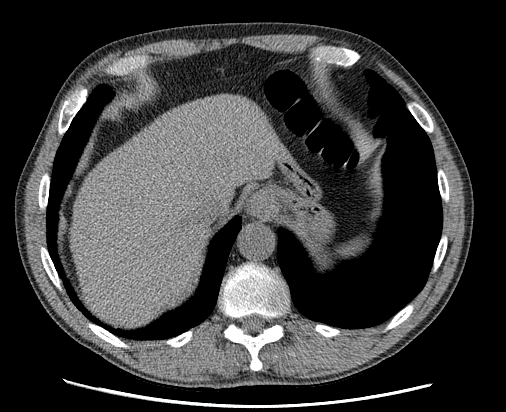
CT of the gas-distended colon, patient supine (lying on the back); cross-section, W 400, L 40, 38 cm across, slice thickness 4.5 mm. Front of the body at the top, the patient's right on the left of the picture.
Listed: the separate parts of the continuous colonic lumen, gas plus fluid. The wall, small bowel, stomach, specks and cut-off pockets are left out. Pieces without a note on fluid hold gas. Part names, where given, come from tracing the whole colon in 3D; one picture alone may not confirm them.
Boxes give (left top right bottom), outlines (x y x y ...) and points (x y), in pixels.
Level: about 16 cm above the top of the iliac crests. Colon lumen: 3 pieces.
| Part | Side | Place | Width |
| --- | --- | --- | --- |
| transverse colon | near the midline | (266 71 301 109) | 2.4 cm |
| left colic (splenic) flexure running into the transverse colon | on the patient's left | outline (305 98 307 99 309 109 311 110 311 112 313 112 313 115 306 128 303 132 300 133 299 131 293 128 293 125 289 126 285 118 285 115) | 1.7 cm |
| left colic (splenic) flexure | on the patient's left | outline (322 124 326 124 332 130 331 132 335 136 345 140 344 142 350 147 350 151 343 161 338 163 337 158 333 159 327 157 327 153 323 153 331 141 330 138 326 140 319 148 310 146 311 143 308 141 308 138) | 1.4 cm |
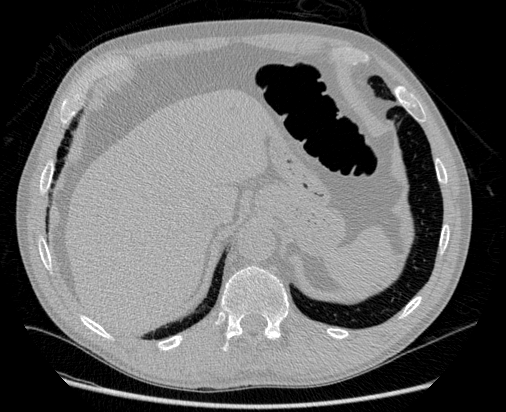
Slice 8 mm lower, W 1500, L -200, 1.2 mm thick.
The open lumen of the colon shows in one place.
| Part | Side | Place | Width |
| --- | --- | --- | --- |
| left colic (splenic) flexure running into the transverse colon | on the patient's left | outline (299 64 318 72 316 81 325 86 320 94 332 99 338 110 335 118 347 118 357 127 376 159 371 173 363 171 356 175 356 164 347 174 339 168 331 170 317 155 307 152 306 138 300 140 288 131 284 122 289 114 279 114 265 99 268 85 262 87 257 83 259 70 267 65) | 3.5 cm |
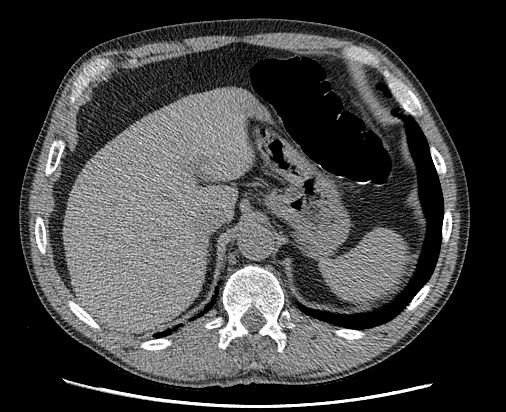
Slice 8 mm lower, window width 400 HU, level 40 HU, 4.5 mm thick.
One piece of colon lumen.
| Part | Side | Place | Width |
| --- | --- | --- | --- |
| left colic (splenic) flexure running into the transverse colon | on the patient's left | outline (295 58 299 63 306 58 322 69 323 78 317 83 326 82 328 89 321 95 332 93 340 102 335 122 346 112 363 124 359 131 363 143 368 134 378 140 387 163 382 181 376 180 375 170 367 179 359 180 324 167 293 138 271 100 256 90 252 78 256 66 264 61 286 62) | 3.8 cm |